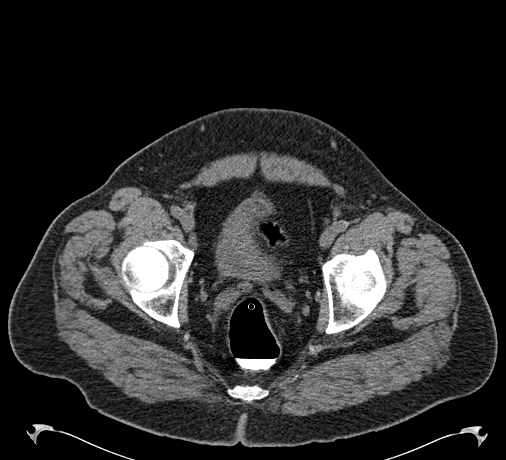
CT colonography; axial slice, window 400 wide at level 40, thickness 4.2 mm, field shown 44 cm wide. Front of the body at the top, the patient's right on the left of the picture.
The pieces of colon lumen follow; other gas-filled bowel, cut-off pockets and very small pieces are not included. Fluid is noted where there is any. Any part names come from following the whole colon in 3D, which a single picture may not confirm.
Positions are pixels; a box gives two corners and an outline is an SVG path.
Position: supine (face up), as the fluid layers on the back side.
Level: about 14 cm below the iliac crests. Colon lumen: one piece.
1. Rectum, near the midline: x1=230 y1=300 x2=278 y2=368; 3.6 cm wide; about 15% fluid, contrast-tagged, about 940 HU, up to 11 mm deep, fluid at x1=237 y1=356 x2=274 y2=368.